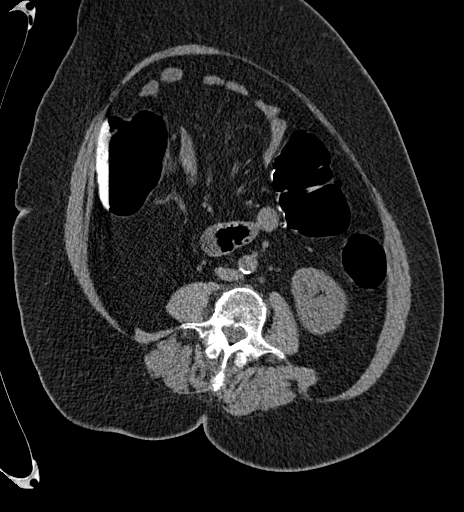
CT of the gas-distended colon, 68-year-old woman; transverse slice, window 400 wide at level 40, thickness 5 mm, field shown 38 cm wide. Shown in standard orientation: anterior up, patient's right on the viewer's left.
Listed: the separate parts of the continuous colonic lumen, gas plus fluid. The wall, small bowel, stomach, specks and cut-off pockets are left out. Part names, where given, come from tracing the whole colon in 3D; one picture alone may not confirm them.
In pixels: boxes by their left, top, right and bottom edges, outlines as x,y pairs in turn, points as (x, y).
Patient in right lateral decubitus (on the right side): fluid settles along the right wall.
Height: about 3 cm above the top of the iliac crests. The open lumen of the colon shows in 3 places.
1. Cecum, on the patient's right: (l=97, t=112, r=165, b=214); 4.8 cm wide; about 15% fluid, tagged (300 HU), up to 12 mm deep, fluid at (l=97, t=121, r=111, b=209).
2. Transverse colon, on the patient's left: outline (304,134,319,142,328,158,326,163,320,160,314,170,327,168,330,176,324,182,298,191,307,195,338,182,348,212,347,224,339,232,313,235,302,232,301,225,289,226,280,199,291,189,277,190,274,186,277,158,291,141); 3.6 cm wide; gas, with bright residue at its wall.
3. Descending colon, on the patient's left: (l=343, t=236, r=384, b=286); 3.2 cm wide; filled with gas.
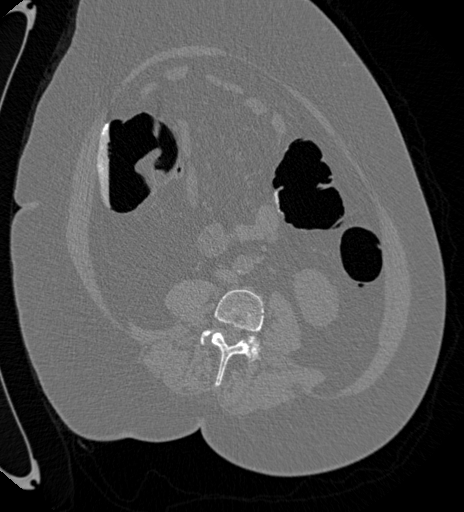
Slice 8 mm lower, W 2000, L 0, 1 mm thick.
The open lumen of the colon shows in 3 places.
1. Cecum, on the patient's right: outline (142,113,152,119,151,132,157,141,161,126,167,128,174,140,176,155,168,170,155,166,162,163,159,157,163,151,159,145,140,157,133,170,149,191,134,208,117,211,109,200,108,206,106,204,101,192,97,167,100,134,105,124,114,120,124,124); 3.5 cm wide; 15% of it is fluid, tagged (360 HU), up to 12 mm deep, fluid at (l=97, t=123, r=111, b=205).
2. Transverse colon, on the patient's left: (l=273, t=139, r=343, b=228); 3.5 cm wide; gas-filled; some tagged residue lies along the wall.
3. Descending colon, on the patient's left: (l=341, t=227, r=381, b=281); 3.1 cm wide; filled with gas.
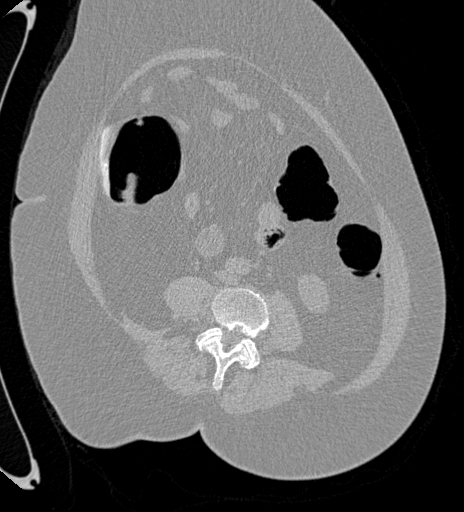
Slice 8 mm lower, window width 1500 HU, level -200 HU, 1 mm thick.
Colon lumen: 3 pieces.
1. Cecum, on the patient's right: (l=100, t=116, r=180, b=202); 4.4 cm wide; 5% of it is fluid, tagged (320 HU), up to 9 mm deep, fluid at (l=101, t=128, r=110, b=148) and (l=100, t=156, r=110, b=193).
2. Transverse colon, on the patient's left: (l=277, t=146, r=337, b=220); 4.0 cm wide; no fluid.
3. Descending colon, on the patient's left: (l=337, t=224, r=381, b=275); 3.2 cm wide; no fluid.